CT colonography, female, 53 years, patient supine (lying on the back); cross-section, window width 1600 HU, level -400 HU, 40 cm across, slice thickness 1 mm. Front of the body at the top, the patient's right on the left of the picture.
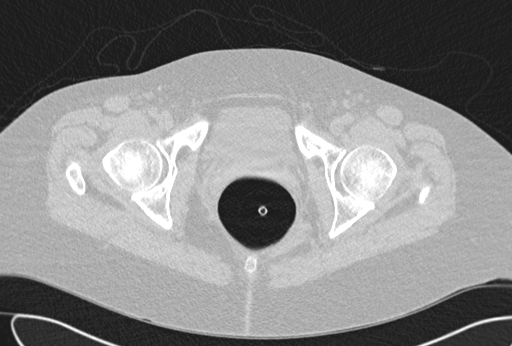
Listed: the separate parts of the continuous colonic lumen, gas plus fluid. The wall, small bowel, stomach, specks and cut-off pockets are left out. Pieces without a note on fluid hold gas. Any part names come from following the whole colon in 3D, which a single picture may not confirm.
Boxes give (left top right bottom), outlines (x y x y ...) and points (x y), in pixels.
Height: about 15 cm below the iliac crests. One piece of colon lumen.
Rectum, near the midline, at (218 179 295 247): 5.1 cm wide.